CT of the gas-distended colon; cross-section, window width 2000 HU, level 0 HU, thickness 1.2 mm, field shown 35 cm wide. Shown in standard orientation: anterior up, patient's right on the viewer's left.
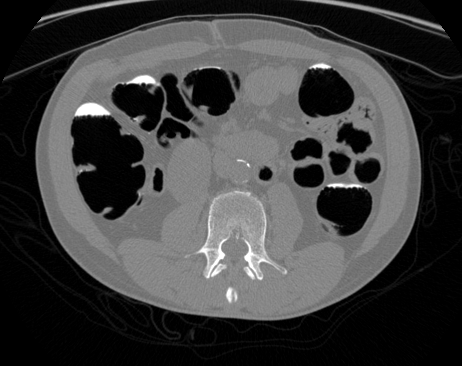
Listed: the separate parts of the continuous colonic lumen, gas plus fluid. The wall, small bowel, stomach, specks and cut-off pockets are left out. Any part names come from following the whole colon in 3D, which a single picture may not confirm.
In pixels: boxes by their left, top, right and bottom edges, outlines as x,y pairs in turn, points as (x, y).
Patient prone (face down): fluid settles along the front wall.
Level: about 5 cm above the iliac crests. The open lumen of the colon shows in 5 places.
1. Loop of colon, on the patient's right: (l=71, t=102, r=144, b=218); 3.6 cm wide; fluid fills about 5%, tagged bright, near 1120 HU, up to 13 mm deep, fluid at (l=74, t=102, r=109, b=118).
2. Loop of colon, on the patient's right: outline (141,75,152,77,158,84,144,85,150,94,154,95,156,89,160,88,163,96,159,119,150,130,141,127,142,122,147,117,144,113,131,116,113,100,113,92,120,82); 2.4 cm wide; 15% of it is fluid, contrast-tagged, about 1090 HU, up to 9 mm deep, fluid at (l=120, t=75, r=158, b=86).
3. Loop of colon, near the midline: outline (210,65,217,66,220,71,224,72,234,97,224,112,215,115,209,113,210,107,208,105,199,104,196,106,192,103,194,85,192,83,187,85,184,79,194,71,196,74,198,72,197,68); 2.8 cm wide; filled with gas.
4. Loop of colon, on the patient's left: (l=299, t=63, r=353, b=116); 3.4 cm wide; fluid fills about 5%, tagged bright, near 850 HU, up to 6 mm deep, fluid at (l=310, t=63, r=331, b=70).
5. Loop of colon, on the patient's left: (l=317, t=183, r=371, b=234); 3.2 cm wide; fluid fills about 10%, tagged (750 HU), up to 5 mm deep, fluid at (l=327, t=183, r=362, b=189).
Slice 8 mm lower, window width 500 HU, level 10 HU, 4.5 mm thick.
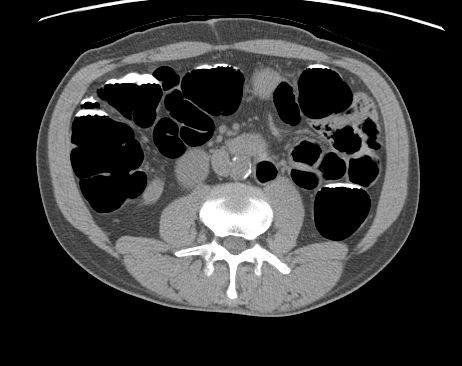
The open lumen of the colon shows in 6 places.
1. Loop of colon, on the patient's right: (l=71, t=111, r=145, b=211); 3.2 cm wide; a little fluid, tagged bright, near 730 HU, up to 6 mm deep, fluid at (l=76, t=111, r=105, b=118).
2. Loop of colon, on the patient's right: outline (131,74,150,75,157,81,154,85,151,84,152,88,158,86,161,92,154,107,152,120,146,126,141,126,135,121,136,110,134,108,129,110,128,116,125,115,109,102,112,97,106,92,107,81,122,79); 2.6 cm wide; fluid fills about 20%, tagged (990 HU), up to 11 mm deep, fluid at (l=107, t=74, r=157, b=87).
3. Loop of colon, near the midline: (l=182, t=64, r=241, b=114); 3.3 cm wide; 5% of it is fluid, contrast-tagged, about 450 HU, up to 5 mm deep, fluid at (l=196, t=64, r=228, b=69).
4. Loop of colon, on the patient's left: (l=298, t=64, r=339, b=117); 2.8 cm wide; about 5% fluid, tagged bright, near 540 HU, up to 5 mm deep, fluid at (l=308, t=64, r=328, b=70).
5. Loop of colon, on the patient's left: (l=315, t=183, r=369, b=239); 3.8 cm wide; 5% of it is fluid, contrast-tagged, about 720 HU, up to 6 mm deep, fluid at (l=326, t=183, r=359, b=190).
6. Loop of colon, on the patient's left: (l=337, t=86, r=350, b=110); 0.8 cm wide; gas only.
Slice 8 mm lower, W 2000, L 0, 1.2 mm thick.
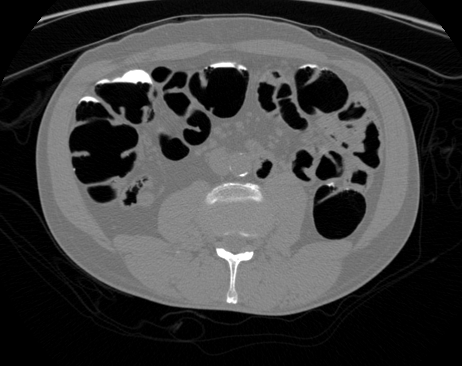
7 separate pieces of colon lumen.
1. Loop of colon, on the patient's right: (l=69, t=119, r=137, b=182); 2.8 cm wide; filled with gas.
2. Loop of colon, on the patient's right: outline (82,102,85,102,87,104,89,102,92,102,94,104,98,103,112,117,91,116,85,119,78,120,76,117,76,110); 1.1 cm wide; gas, with bright residue at its wall.
3. Loop of colon, on the patient's right: (l=89, t=186, r=113, b=201); 1.2 cm wide; gas-filled, no fluid.
4. Loop of colon, on the patient's right: outline (130,70,142,70,148,74,150,79,145,93,149,104,140,107,142,112,140,122,137,123,126,117,126,108,123,105,118,107,119,113,116,112,96,90,100,88,97,86,98,81,120,77); 2.5 cm wide; about 25% fluid, tagged (1140 HU), up to 12 mm deep, fluid at (l=97, t=70, r=150, b=85).
5. Loop of colon, near the midline: (l=189, t=62, r=247, b=117); 2.9 cm wide; 10% of it is fluid, tagged bright, near 880 HU, fluid at (l=210, t=62, r=246, b=73).
6. Loop of colon, on the patient's left: outline (307,63,314,64,315,68,312,69,307,77,308,79,301,86,304,87,317,80,325,73,321,68,326,68,324,70,326,74,328,71,331,75,334,74,345,86,347,95,342,106,325,112,313,105,310,113,300,106,295,77,300,66); 2.7 cm wide; fluid fills about 5%, tagged bright, near 550 HU, up to 6 mm deep, fluid at (l=300, t=63, r=315, b=70).
7. Loop of colon, on the patient's left: (l=313, t=183, r=365, b=238); 3.1 cm wide; gas-filled, no fluid.